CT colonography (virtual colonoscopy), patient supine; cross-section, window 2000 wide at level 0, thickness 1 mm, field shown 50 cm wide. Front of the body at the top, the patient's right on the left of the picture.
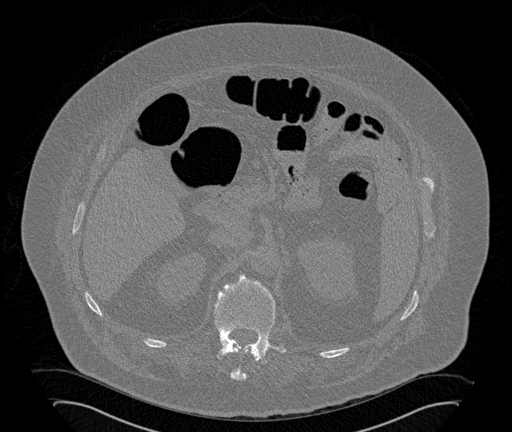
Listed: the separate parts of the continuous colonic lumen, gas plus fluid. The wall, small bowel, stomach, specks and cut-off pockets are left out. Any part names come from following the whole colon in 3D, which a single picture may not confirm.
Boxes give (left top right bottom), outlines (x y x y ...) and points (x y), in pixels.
Level: about 12 cm above the top of the iliac crests. 5 separate pieces of colon lumen.
1. Colonic loop, on the patient's right: (137 94 188 145); 4.2 cm wide; filled with gas.
2. Colonic loop, on the patient's right: (171 127 240 186); 5.3 cm wide; filled with gas.
3. Colonic loop, near the midline: (226 76 254 105); 2.5 cm wide; gas only.
4. Colonic loop, on the patient's left: (256 78 319 122); 3.4 cm wide; filled with gas.
5. Colonic loop, on the patient's left: (339 173 367 199); 2.1 cm wide; no fluid.
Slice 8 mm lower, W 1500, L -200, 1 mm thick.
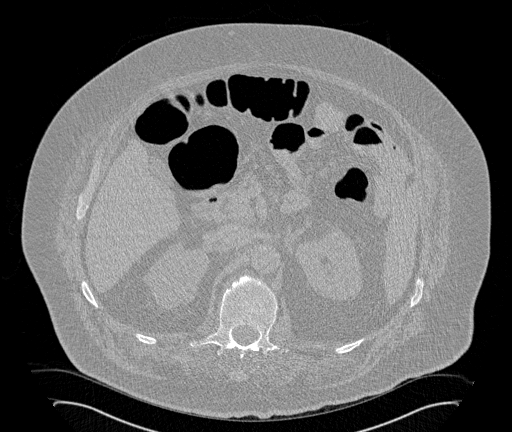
6 separate pieces of colon lumen.
1. Colonic loop, on the patient's right: (135 99 187 143); 3.9 cm wide; gas only.
2. Colonic loop, on the patient's right: (169 125 237 197); 5.2 cm wide; a trace of fluid.
3. Colonic loop, on the patient's right: (178 96 188 110); 0.7 cm wide; filled with gas.
4. Colonic loop, on the patient's right: (206 80 226 105); 1.9 cm wide; no fluid.
5. Colonic loop, near the midline: (228 75 308 120); 3.6 cm wide; gas-filled, no fluid.
6. Colonic loop, on the patient's left: (335 168 367 200); 2.4 cm wide; gas-filled, no fluid.
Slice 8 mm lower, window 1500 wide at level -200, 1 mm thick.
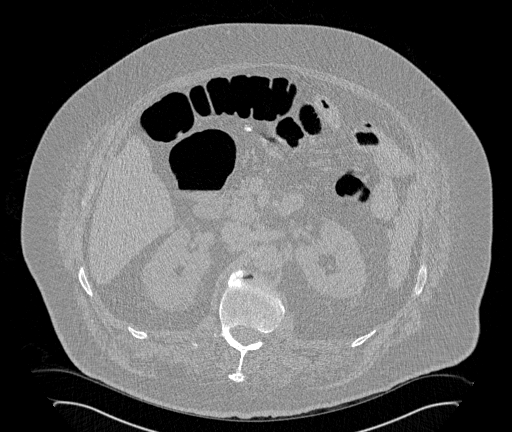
6 separate pieces of colon lumen.
1. Colonic loop, on the patient's right: (141 93 193 141); 3.6 cm wide; no fluid.
2. Colonic loop, on the patient's right: (169 130 235 200); 5.5 cm wide; 10% of it is fluid, untagged (20 HU), up to 13 mm deep, fluid at (178 188 221 200).
3. Colonic loop, on the patient's right: (190 86 209 115); 1.5 cm wide; gas-filled, no fluid.
4. Colonic loop, across the midline: (207 75 295 120); 3.2 cm wide; gas-filled, no fluid.
5. Colonic loop, on the patient's left: (336 175 363 195); 1.8 cm wide; gas-filled, no fluid.
6. Colonic loop, on the patient's left: (361 188 369 200); 0.6 cm wide; gas-filled, no fluid.